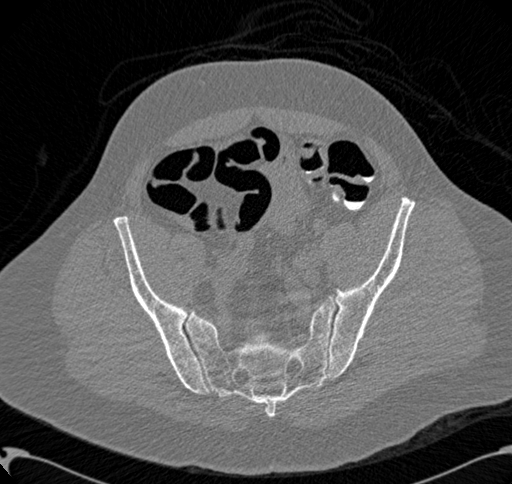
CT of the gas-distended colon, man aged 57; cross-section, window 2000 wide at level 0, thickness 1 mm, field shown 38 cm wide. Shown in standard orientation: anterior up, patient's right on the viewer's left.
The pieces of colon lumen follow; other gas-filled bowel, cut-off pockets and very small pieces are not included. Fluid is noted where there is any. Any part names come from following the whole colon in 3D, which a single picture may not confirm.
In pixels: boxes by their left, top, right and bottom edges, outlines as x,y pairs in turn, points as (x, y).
Patient supine (face up): fluid settles along the back wall.
Level: about 8 cm below the iliac crests. Colon lumen: 3 pieces.
Colon, on the patient's left, at (l=301, t=151, r=321, b=169): 0.8 cm wide, gas-filled; some tagged residue lies along the wall. Colon, on the patient's left, at (l=328, t=141, r=373, b=181): 2.3 cm wide, about 5% fluid, contrast-tagged, about 960 HU, up to 5 mm deep, fluid at (l=361, t=175, r=373, b=181). Colon, on the patient's left, at outline (331,178,341,179,349,184,357,186,366,186,368,189,363,199,363,204,357,209,349,209,344,204,344,200,346,199,346,192,344,190,345,188,339,183,331,183): 1.4 cm wide, about 25% fluid, tagged bright, near 1060 HU, up to 8 mm deep, fluid at (l=344, t=199, r=364, b=209).